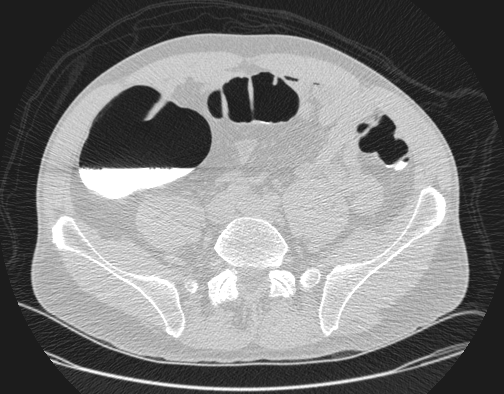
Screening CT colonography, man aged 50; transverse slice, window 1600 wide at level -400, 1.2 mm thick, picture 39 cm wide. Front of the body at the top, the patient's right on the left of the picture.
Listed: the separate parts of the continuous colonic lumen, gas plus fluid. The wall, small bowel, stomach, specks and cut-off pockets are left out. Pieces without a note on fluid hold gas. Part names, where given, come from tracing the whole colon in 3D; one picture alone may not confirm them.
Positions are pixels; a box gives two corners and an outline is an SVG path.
The fluid lies against the back wall of the bowel, so the patient is supine (lying on the back).
The slice lies about 4 cm below the top of the iliac crests. Colon lumen: 4 pieces.
1. Loop of colon, on the patient's right: x1=79 y1=86 x2=210 y2=198; 6.0 cm wide; about 25% fluid, tagged (880 HU), up to 27 mm deep, fluid at x1=81 y1=165 x2=191 y2=198.
2. Loop of colon, on the patient's right: x1=208 y1=91 x2=221 y2=117; 0.9 cm wide.
3. Loop of colon, near the midline: x1=223 y1=73 x2=297 y2=121; 2.8 cm wide.
4. Loop of colon, on the patient's left: outline M384 115L394 125V129L390 133L393 140H401L407 147L406 152L399 157L404 162L407 159L406 165L401 169L389 167L376 150L363 151L359 145L360 140L381 122Z; 1.9 cm wide; fluid fills about 10%, contrast-tagged, about 600 HU, up to 9 mm deep, fluid at x1=388 y1=158 x2=407 y2=169.